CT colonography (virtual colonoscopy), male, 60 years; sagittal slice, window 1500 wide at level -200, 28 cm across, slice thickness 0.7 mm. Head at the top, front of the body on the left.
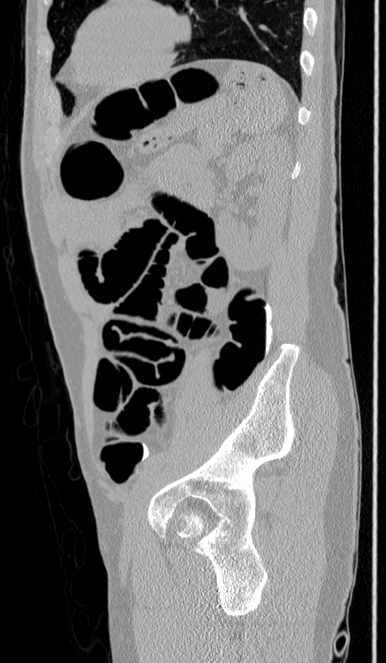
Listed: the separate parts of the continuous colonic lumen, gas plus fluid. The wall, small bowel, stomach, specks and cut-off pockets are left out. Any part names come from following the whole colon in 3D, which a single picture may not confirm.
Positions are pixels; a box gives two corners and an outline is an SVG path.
The fluid lies against the posterior wall of the bowel, so the patient is supine.
The plane lies 7 cm left of the midline. 5 separate pieces of colon lumen.
Transverse colon at x1=61 y1=141 x2=122 y2=199: 3.9 cm wide, gas only. Transverse colon at outline M160 80L166 81L171 88L175 104L163 116L141 128H131L128 132L130 137L126 139L105 137L94 129L97 125L96 107L103 99L133 88L142 106L148 110L139 88L145 83Z: 3.0 cm wide, no fluid. Sigmoid colon at x1=101 y1=442 x2=148 y2=482: 2.2 cm wide, 5% of it is fluid, tagged bright, near 860 HU, up to 7 mm deep, fluid at x1=140 y1=445 x2=148 y2=460. Transverse colon at x1=171 y1=69 x2=217 y2=102: 2.4 cm wide, filled with gas. Descending colon near the sigmoid colon at outline M245 289L251 292L243 297L246 301L261 299L270 307L272 332L268 350L238 386L230 389L222 383L219 388L214 377V364L222 348L229 342L238 348L242 346L233 338L230 325L237 321L230 319L228 309L235 296Z: 2.6 cm wide, 10% of it is fluid, contrast-tagged, about 790 HU, up to 7 mm deep, fluid at x1=263 y1=305 x2=272 y2=351.